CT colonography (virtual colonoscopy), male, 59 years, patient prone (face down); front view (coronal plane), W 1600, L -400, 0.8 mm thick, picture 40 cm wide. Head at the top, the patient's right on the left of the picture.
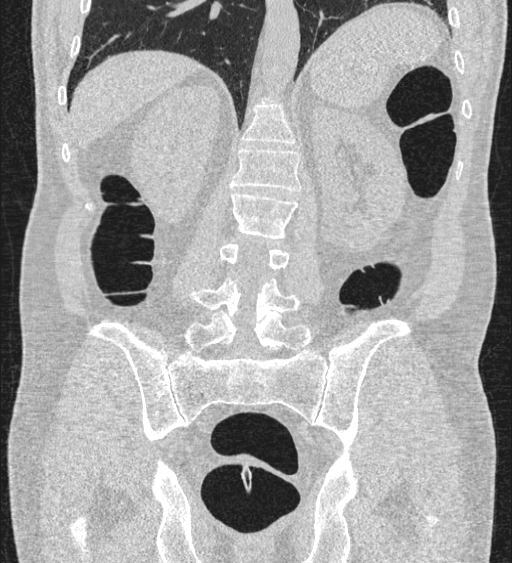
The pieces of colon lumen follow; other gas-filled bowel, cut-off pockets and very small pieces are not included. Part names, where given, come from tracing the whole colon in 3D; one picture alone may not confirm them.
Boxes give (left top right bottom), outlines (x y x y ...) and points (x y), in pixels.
7 separate pieces of colon lumen.
| Part | Side | Place | Width | Content |
| --- | --- | --- | --- | --- |
| ascending colon near the right colic (hepatic) flexure | on the patient's right | (91 175 154 292) | 3.5 cm | filled with gas |
| ascending colon | on the patient's right | (107 294 145 305) | 0.8 cm | gas-filled, no fluid |
| rectum | near the midline | (201 465 299 531) | 3.3 cm | gas-filled, no fluid |
| rectum near the sigmoid colon | near the midline | outline (247 413 265 415 287 430 296 451 295 472 285 473 249 452 224 455 214 448 211 439 216 426 230 417) | 3.2 cm | no fluid |
| descending colon | on the patient's left | (340 263 400 308) | 2.5 cm | gas only |
| descending colon | on the patient's left | (387 67 451 126) | 3.6 cm | no fluid |
| descending colon | on the patient's left | (400 115 455 197) | 4.0 cm | no fluid |